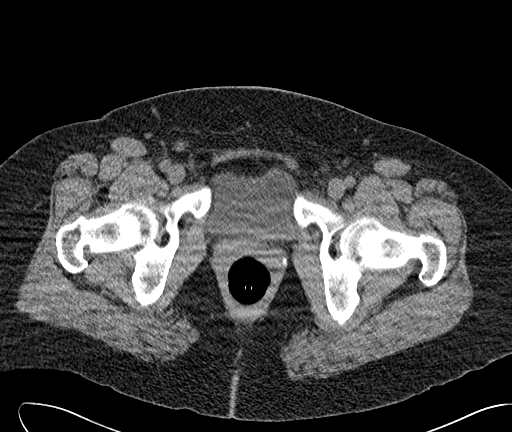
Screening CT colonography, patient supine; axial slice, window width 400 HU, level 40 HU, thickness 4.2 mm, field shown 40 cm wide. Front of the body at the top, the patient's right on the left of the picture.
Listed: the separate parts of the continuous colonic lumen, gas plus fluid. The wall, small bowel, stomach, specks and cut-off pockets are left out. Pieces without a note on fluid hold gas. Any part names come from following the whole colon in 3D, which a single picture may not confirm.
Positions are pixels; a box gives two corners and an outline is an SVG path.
The slice lies about 16 cm below the top of the iliac crests. Colon lumen: one piece.
| Part | Side | Place | Width |
| --- | --- | --- | --- |
| rectum | near the midline | x1=230 y1=261 x2=268 y2=300 | 2.9 cm |
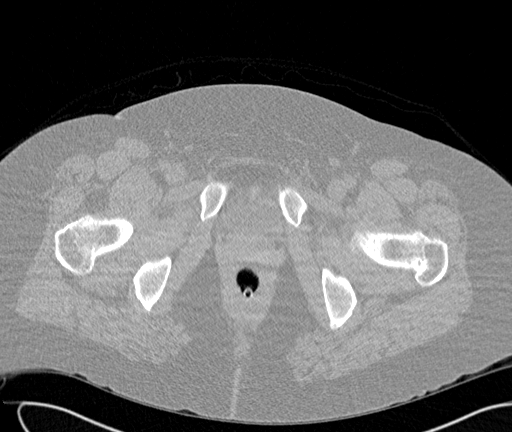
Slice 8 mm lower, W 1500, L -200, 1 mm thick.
One piece of colon lumen.
| Part | Side | Place | Width |
| --- | --- | --- | --- |
| rectum | near the midline | outline M243 271L251 273L252 276H255L257 279L256 287L254 290L251 284H244L242 291L237 278L238 274Z | 1.1 cm |